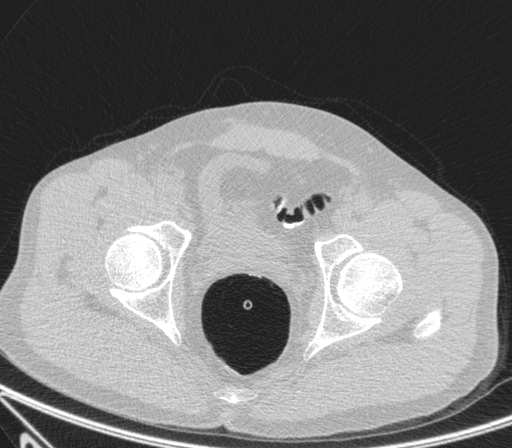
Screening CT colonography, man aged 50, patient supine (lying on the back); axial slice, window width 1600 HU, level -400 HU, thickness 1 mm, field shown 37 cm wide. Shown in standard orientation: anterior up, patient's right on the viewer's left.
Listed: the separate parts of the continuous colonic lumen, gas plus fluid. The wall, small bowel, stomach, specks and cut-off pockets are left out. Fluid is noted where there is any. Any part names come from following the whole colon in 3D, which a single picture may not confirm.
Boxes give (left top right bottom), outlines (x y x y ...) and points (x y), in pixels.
Level: about 14 cm below the iliac crests. The open lumen of the colon shows in 2 places.
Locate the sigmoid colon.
Near the midline, (278 208 301 227), 0.8 cm wide, about 35% fluid, tagged bright, near 460 HU, up to 7 mm deep, fluid at (283 219 301 227).
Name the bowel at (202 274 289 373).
Rectum, 6.0 cm wide.